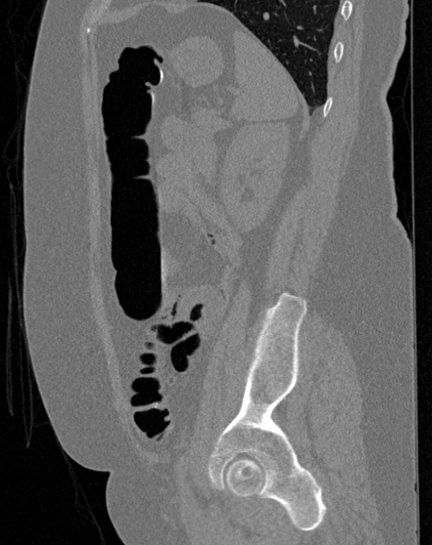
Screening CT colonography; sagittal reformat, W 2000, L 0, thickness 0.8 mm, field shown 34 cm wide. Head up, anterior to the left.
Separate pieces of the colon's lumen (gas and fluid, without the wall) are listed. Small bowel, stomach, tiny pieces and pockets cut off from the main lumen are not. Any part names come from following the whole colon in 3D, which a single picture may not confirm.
Positions are pixels; a box gives two corners and an outline is an SVG path.
Patient supine (face up): fluid settles along the back wall.
The plane lies 7 cm left of the midline. The open lumen of the colon shows in 4 places.
Splenic flexure running into the transverse colon at x1=102 y1=47 x2=164 y2=319: 3.8 cm wide, under 5% fluid, contrast-tagged, about 270 HU, up to 4 mm deep, fluid at x1=160 y1=250 x2=164 y2=286. Sigmoid colon at x1=131 y1=378 x2=161 y2=405: 1.6 cm wide, no fluid. Sigmoid colon at x1=134 y1=409 x2=169 y2=436: 1.8 cm wide, gas-filled, no fluid. Junction of the sigmoid and descending colon at x1=141 y1=353 x2=154 y2=364: 0.8 cm wide, gas-filled, no fluid.